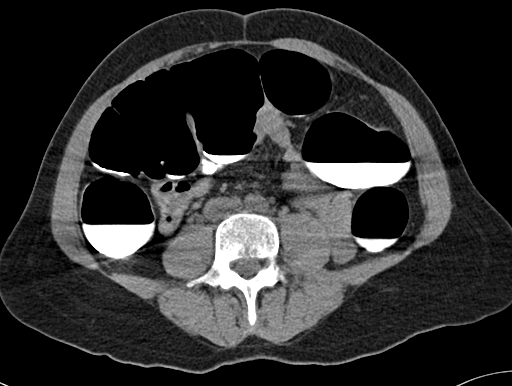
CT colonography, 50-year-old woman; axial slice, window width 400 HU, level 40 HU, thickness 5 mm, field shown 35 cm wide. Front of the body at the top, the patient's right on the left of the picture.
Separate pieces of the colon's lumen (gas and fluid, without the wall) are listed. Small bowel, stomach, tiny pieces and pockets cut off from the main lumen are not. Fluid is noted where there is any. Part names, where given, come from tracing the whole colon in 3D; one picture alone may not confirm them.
In pixels: boxes by their left, top, right and bottom edges, outlines as x,y pairs in turn, points as (x, y).
Patient supine (face up): fluid settles along the back wall.
Level: about 1 cm above the iliac crests. The open lumen of the colon shows in 6 places.
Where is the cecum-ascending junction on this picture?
On the patient's right, (l=83, t=183, r=152, b=257), 4.4 cm wide, fluid fills about 45%, tagged bright, near 760 HU, up to 25 mm deep, fluid at (l=83, t=221, r=152, b=257); on the patient's right, (l=90, t=71, r=198, b=177), 4.3 cm wide, gas-filled; some tagged residue lies along the wall.
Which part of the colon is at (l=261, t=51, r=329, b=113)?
Transverse colon, 3.8 cm wide.
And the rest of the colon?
Cecum, near the midline, outline (230,50,254,59,262,102,254,113,248,134,253,140,246,155,214,163,213,170,207,172,205,144,172,68), 5.0 cm wide, 5% of it is fluid, tagged (710 HU), fluid at (l=204, t=150, r=246, b=172).
Transverse colon, on the patient's left, (l=304, t=114, r=409, b=187), 4.6 cm wide, fluid fills about 40%, tagged bright, near 500 HU, up to 20 mm deep, fluid at (l=305, t=159, r=409, b=187).
Descending colon, on the patient's left, (l=353, t=188, r=402, b=251), 3.4 cm wide, 20% of it is fluid, tagged bright, near 330 HU, up to 12 mm deep, fluid at (l=353, t=234, r=397, b=251).
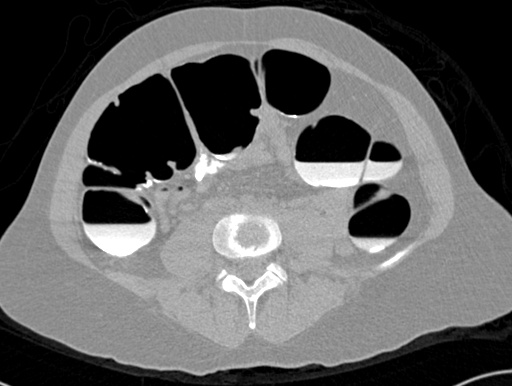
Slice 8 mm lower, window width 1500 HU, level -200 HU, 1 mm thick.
7 separate pieces of colon lumen.
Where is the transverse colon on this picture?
On the patient's left, (l=262, t=50, r=329, b=114), 4.0 cm wide; on the patient's left, (l=294, t=116, r=401, b=187), 4.3 cm wide, 40% of it is fluid, tagged bright, near 450 HU, up to 20 mm deep, fluid at (l=294, t=158, r=401, b=187).
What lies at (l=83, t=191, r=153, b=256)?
Cecum-ascending junction, 3.8 cm wide, fluid fills about 50%, tagged bright, near 650 HU, up to 25 mm deep, fluid at (l=84, t=220, r=153, b=256).
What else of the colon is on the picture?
Cecum-ascending junction, on the patient's right, (l=83, t=74, r=195, b=189), 5.0 cm wide, under 5% fluid, contrast-tagged, about 460 HU, fluid at (l=139, t=175, r=162, b=188).
Cecum, near the midline, outline (221,55,238,56,248,62,260,103,248,110,258,120,251,140,240,146,237,156,220,159,217,166,216,160,211,159,208,173,210,150,201,140,171,72,185,64,202,64), 4.6 cm wide, fluid fills about 5%, contrast-tagged, about 310 HU, fluid at (l=207, t=146, r=241, b=165).
Descending colon near the sigmoid colon, on the patient's left, (l=349, t=195, r=409, b=252), 3.0 cm wide, 25% of it is fluid, tagged bright, near 330 HU, up to 13 mm deep, fluid at (l=349, t=234, r=395, b=252).
Sigmoid-descending junction, on the patient's left, (l=354, t=184, r=378, b=206), 0.9 cm wide.
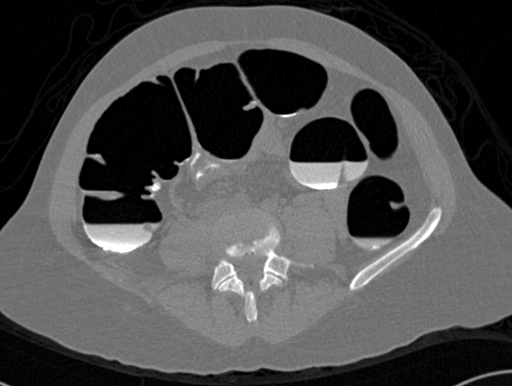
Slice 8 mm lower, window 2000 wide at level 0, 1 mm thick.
The open lumen of the colon shows in 6 places.
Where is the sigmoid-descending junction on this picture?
On the patient's left, (l=348, t=176, r=408, b=249), 3.2 cm wide, 10% of it is fluid, contrast-tagged, about 280 HU, up to 9 mm deep, fluid at (l=352, t=236, r=391, b=249); sigmoid colon near the descending colon, on the patient's left, outline (366,89,381,96,394,122,396,146,386,157,378,156,371,149,370,141,357,126,351,110,354,97), 2.4 cm wide.
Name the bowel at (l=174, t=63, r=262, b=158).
Cecum, 3.7 cm wide, gas, with bright residue at its wall.
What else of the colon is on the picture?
Cecum-ascending junction, on the patient's right, outline (158,76,171,82,190,136,190,154,181,161,172,161,177,171,170,178,161,177,154,169,150,171,155,190,147,184,143,188,149,193,139,196,154,201,161,218,148,241,126,253,105,250,92,242,85,231,85,197,113,201,125,194,80,185,86,158,102,165,107,163,99,152,87,152,89,139,114,101,143,82,162,85), 5.4 cm wide, 15% of it is fluid, contrast-tagged, about 600 HU, up to 22 mm deep, fluid at (l=83, t=221, r=158, b=253).
Transverse colon, near the midline, (l=239, t=49, r=326, b=113), 4.0 cm wide, gas-filled; some tagged residue lies along the wall.
Transverse colon, on the patient's left, (l=289, t=118, r=367, b=189), 4.7 cm wide, fluid fills about 40%, tagged (480 HU), up to 22 mm deep, fluid at (l=289, t=158, r=367, b=189).